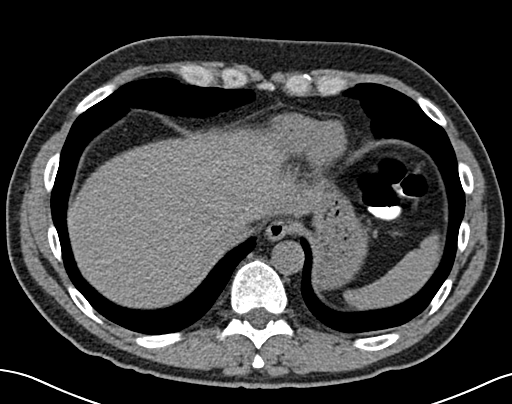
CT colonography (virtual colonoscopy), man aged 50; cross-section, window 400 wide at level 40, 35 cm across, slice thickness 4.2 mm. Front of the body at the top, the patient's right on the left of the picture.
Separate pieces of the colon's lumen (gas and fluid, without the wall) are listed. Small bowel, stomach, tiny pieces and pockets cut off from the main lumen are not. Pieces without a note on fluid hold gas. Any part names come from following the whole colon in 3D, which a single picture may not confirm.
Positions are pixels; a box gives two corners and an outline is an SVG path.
Patient supine: fluid settles along the back wall.
Level: about 20 cm above the top of the iliac crests. Colon lumen: 3 pieces.
| Part | Side | Place | Width | Content |
| --- | --- | --- | --- | --- |
| left colic (splenic) flexure | on the patient's left | outline M373 181H375L378 185L382 186V188L388 194V197L392 200V205L396 207L395 212L391 215H379L369 208L370 204L366 200V194L370 183Z | 1.5 cm | fluid fills about 40%, tagged (1050 HU), up to 9 mm deep, fluid at x1=369 y1=204 x2=396 y2=216 |
| left colic (splenic) flexure running into the transverse colon | on the patient's left | x1=383 y1=163 x2=403 y2=181 | 1.2 cm | gas |
| descending colon running into the left colic (splenic) flexure | on the patient's left | x1=402 y1=176 x2=421 y2=194 | 1.1 cm | gas |
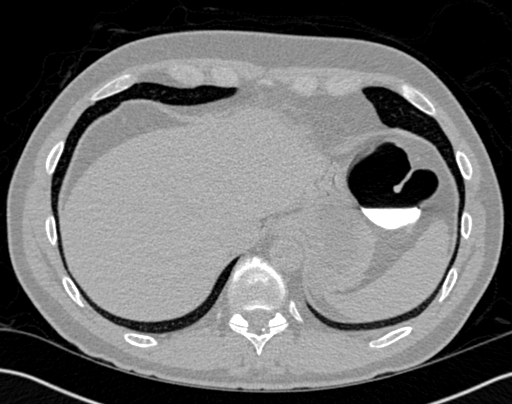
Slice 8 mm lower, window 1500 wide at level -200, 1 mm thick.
The open lumen of the colon shows in one place.
| Part | Side | Place | Width | Content |
| --- | --- | --- | --- | --- |
| left colic (splenic) flexure running into the transverse colon | on the patient's left | outline M387 143L401 149L409 164L408 171L392 186L395 194L401 192L417 170L430 171L437 180L433 192L415 204L419 211L416 219L393 228L375 223L364 213L348 182L355 165Z | 3.1 cm | 20% of it is fluid, contrast-tagged, about 1130 HU, up to 17 mm deep, fluid at x1=362 y1=205 x2=419 y2=228 |
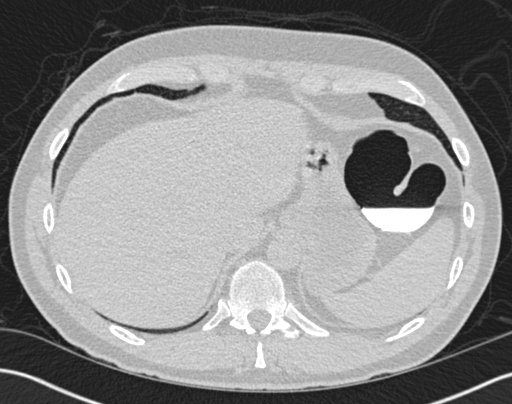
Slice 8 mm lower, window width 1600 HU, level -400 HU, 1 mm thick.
Colon lumen: one piece.
| Part | Side | Place | Width | Content |
| --- | --- | --- | --- | --- |
| stretch from the descending colon to the transverse colon | on the patient's left | x1=345 y1=131 x2=444 y2=231 | 3.9 cm | about 20% fluid, tagged (1140 HU), up to 18 mm deep, fluid at x1=362 y1=206 x2=432 y2=231 |